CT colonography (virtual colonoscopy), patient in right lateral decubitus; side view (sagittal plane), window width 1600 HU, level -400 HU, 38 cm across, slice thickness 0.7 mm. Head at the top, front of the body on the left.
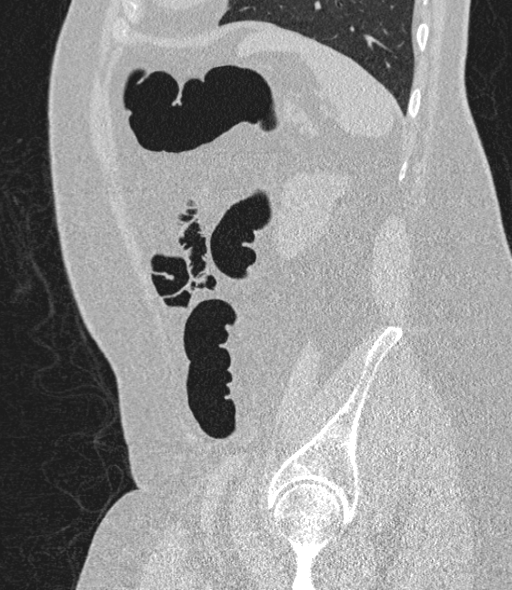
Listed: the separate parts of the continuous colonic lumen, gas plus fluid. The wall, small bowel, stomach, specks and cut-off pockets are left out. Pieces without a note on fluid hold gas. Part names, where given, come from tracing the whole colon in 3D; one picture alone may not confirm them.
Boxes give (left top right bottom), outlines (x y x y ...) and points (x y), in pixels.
The plane lies 8 cm left of the midline. Colon lumen: 3 pieces.
| Part | Place | Width |
| --- | --- | --- |
| left colic (splenic) flexure running into the transverse colon | (124 66 275 152) | 4.3 cm |
| sigmoid colon | (184 299 235 438) | 2.9 cm |
| descending colon | outline (261 192 268 202 268 221 262 228 252 231 253 241 241 243 243 247 254 251 255 259 246 267 245 275 231 277 222 272 213 260 210 247 212 233 231 206) | 2.5 cm |